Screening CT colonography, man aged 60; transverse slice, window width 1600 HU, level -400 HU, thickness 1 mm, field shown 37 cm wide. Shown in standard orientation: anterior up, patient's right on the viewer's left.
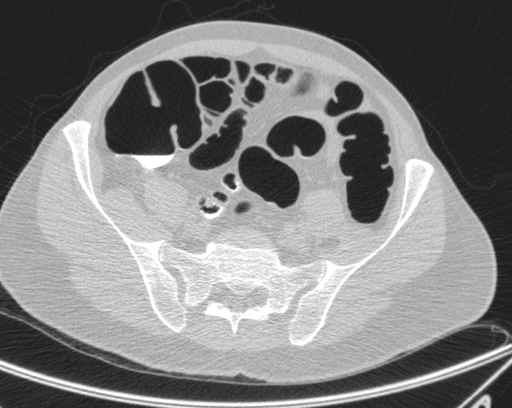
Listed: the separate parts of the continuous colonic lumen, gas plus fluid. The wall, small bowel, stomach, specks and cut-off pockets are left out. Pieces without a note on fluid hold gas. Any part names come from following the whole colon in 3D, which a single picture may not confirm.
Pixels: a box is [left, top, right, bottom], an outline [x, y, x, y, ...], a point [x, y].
Position: supine (lying on the back), as the fluid layers on the posterior side.
Height: about 6 cm below the top of the iliac crests. The open lumen of the colon shows in 4 places.
1. Colonic loop, on the patient's right: [106, 61, 200, 167]; 4.0 cm wide; 5% of it is fluid, tagged bright, near 1270 HU, up to 12 mm deep, fluid at [126, 151, 172, 167].
2. Colonic loop, near the midline: outline [252, 147, 261, 148, 274, 160, 294, 172, 298, 182, 294, 201, 286, 206, 280, 206, 274, 200, 265, 199, 245, 184, 240, 174, 239, 161, 244, 151]; 2.8 cm wide.
3. Colonic loop, on the patient's left: [267, 117, 324, 155]; 2.1 cm wide.
4. Colonic loop, on the patient's left: [338, 113, 392, 222]; 2.8 cm wide.